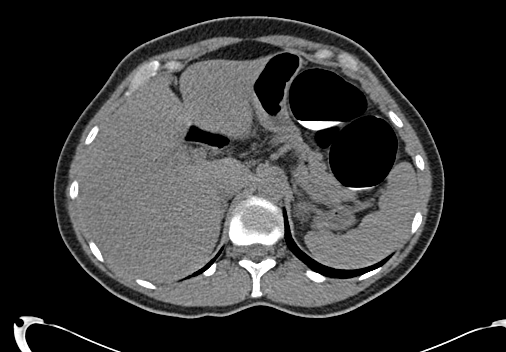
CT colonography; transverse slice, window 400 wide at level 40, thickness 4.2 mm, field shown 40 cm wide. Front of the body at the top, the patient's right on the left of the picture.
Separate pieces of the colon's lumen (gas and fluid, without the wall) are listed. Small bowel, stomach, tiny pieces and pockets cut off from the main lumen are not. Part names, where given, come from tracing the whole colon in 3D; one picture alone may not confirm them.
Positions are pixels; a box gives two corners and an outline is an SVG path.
The fluid lies against the posterior wall of the bowel, so the patient is supine (face up).
The slice lies about 15 cm above the top of the iliac crests. 3 separate pieces of colon lumen.
1. Transverse colon near the splenic flexure, on the patient's left: x1=290 y1=70 x2=364 y2=128; 4.4 cm wide; 10% of it is fluid, tagged (940 HU), up to 8 mm deep, fluid at x1=299 y1=119 x2=339 y2=128.
2. Splenic flexure running into the transverse colon, on the patient's left: x1=321 y1=131 x2=332 y2=141; 0.7 cm wide; gas only.
3. Descending colon near the splenic flexure, on the patient's left: x1=330 y1=117 x2=396 y2=189; 4.7 cm wide; gas-filled, no fluid.
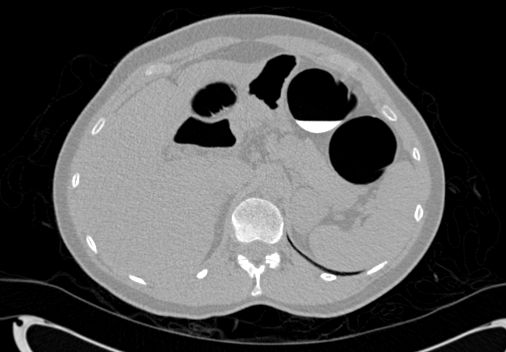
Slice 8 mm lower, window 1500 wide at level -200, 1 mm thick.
Colon lumen: 3 pieces.
1. Right colic (hepatic) flexure, on the patient's right: x1=192 y1=83 x2=235 y2=115; 1.9 cm wide; filled with gas.
2. Transverse colon near the splenic flexure, on the patient's left: x1=287 y1=69 x2=355 y2=132; 4.3 cm wide; about 15% fluid, tagged bright, near 980 HU, up to 11 mm deep, fluid at x1=296 y1=119 x2=339 y2=132.
3. Descending colon near the splenic flexure, on the patient's left: x1=329 y1=116 x2=395 y2=183; 4.5 cm wide; no fluid.
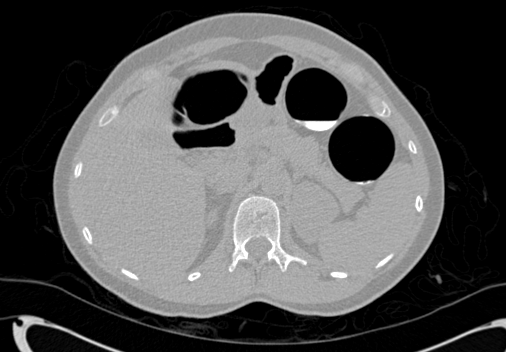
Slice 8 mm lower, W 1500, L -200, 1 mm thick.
3 separate pieces of colon lumen.
1. Right colic (hepatic) flexure, on the patient's right: x1=174 y1=70 x2=246 y2=123; 3.9 cm wide; gas only.
2. Transverse colon, on the patient's left: x1=286 y1=68 x2=346 y2=130; 4.4 cm wide; about 10% fluid, tagged bright, near 970 HU, up to 9 mm deep, fluid at x1=296 y1=119 x2=335 y2=130.
3. Descending colon, on the patient's left: x1=329 y1=117 x2=394 y2=180; 5.0 cm wide; gas, with bright residue at its wall.